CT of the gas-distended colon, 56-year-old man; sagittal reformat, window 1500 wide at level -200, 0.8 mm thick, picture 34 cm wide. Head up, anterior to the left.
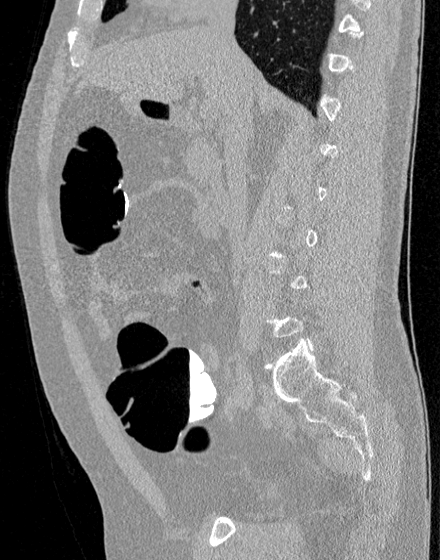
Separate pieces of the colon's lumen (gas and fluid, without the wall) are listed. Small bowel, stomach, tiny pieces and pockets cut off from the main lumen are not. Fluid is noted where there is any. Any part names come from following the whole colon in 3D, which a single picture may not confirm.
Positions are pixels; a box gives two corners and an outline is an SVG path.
Position: supine (face up), as the fluid layers on the back side.
The plane lies 3 cm right of the midline. 4 separate pieces of colon lumen.
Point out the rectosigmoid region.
x1=184 y1=427 x2=208 y2=450, 1.7 cm wide.
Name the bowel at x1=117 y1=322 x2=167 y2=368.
Ascending colon near the cecum, 3.0 cm wide.
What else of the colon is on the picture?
Transverse colon near the right colic (hepatic) flexure, x1=60 y1=127 x2=124 y2=254, 4.3 cm wide, gas-filled; some tagged residue lies along the wall.
Cecum near the ascending colon, outline M175 348L191 350L199 357L215 396L202 406L212 411L202 418L187 420L173 448L159 452L126 431L131 424H123L121 419L130 410L134 397L128 398L118 415L106 394L121 374L150 367Z, 5.3 cm wide, about 20% fluid, tagged bright, near 1640 HU, up to 23 mm deep, fluid at x1=187 y1=351 x2=215 y2=421.